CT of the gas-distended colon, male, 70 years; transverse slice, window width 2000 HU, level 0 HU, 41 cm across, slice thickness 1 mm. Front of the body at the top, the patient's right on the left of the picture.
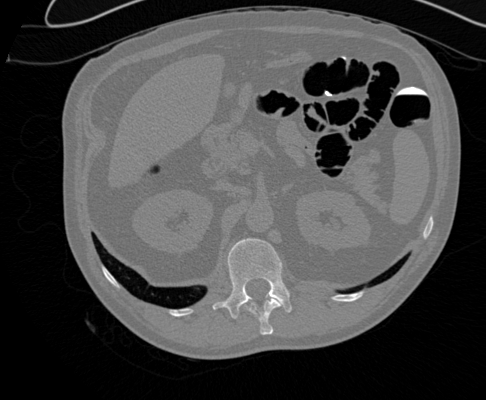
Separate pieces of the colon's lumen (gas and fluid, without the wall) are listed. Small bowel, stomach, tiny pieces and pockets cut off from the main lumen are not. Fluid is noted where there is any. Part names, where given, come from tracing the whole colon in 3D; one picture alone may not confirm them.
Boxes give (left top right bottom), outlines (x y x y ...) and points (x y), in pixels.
Patient prone (face down): fluid settles along the anterior wall.
Level: about 11 cm above the iliac crests. The open lumen of the colon shows in 2 places.
| Part | Side | Place | Width | Content |
| --- | --- | --- | --- | --- |
| transverse colon near the left colic (splenic) flexure | on the patient's left | (304 58 368 95) | 2.1 cm | gas, with bright residue at its wall |
| descending colon | on the patient's left | (390 87 429 126) | 2.7 cm | 20% of it is fluid, contrast-tagged, about 1200 HU, up to 8 mm deep, fluid at (397 87 426 96) |